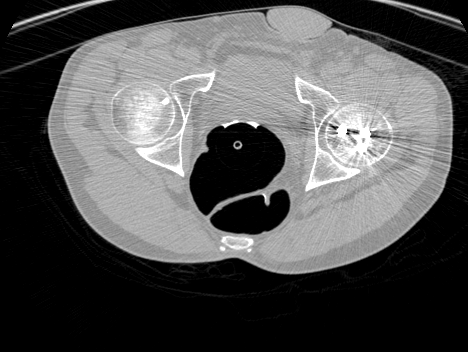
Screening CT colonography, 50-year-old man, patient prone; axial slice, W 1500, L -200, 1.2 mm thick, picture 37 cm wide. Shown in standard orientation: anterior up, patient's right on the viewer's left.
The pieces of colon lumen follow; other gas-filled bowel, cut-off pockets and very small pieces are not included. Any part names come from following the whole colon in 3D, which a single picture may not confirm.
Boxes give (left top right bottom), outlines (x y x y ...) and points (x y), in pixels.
Height: about 14 cm below the top of the iliac crests. 2 separate pieces of colon lumen.
1. Rectum, across the midline: outline (236 120 255 122 272 133 283 148 283 164 265 186 222 199 205 214 193 197 190 178 197 159 209 150 209 133); 5.5 cm wide; under 5% fluid, tagged (780 HU), up to 6 mm deep, fluid at (245 121 258 128) and (221 123 231 128).
2. Rectosigmoid region, near the midline: (211 190 289 233); 2.8 cm wide; gas-filled, no fluid.